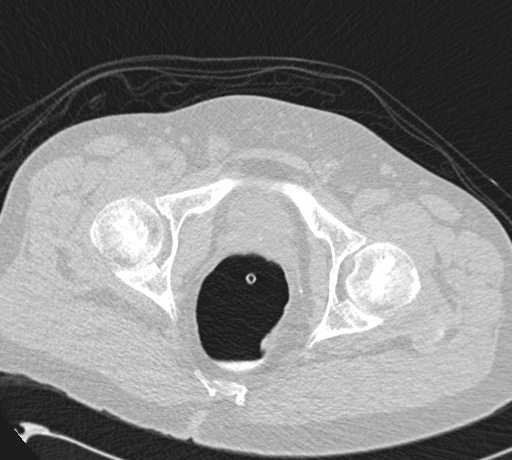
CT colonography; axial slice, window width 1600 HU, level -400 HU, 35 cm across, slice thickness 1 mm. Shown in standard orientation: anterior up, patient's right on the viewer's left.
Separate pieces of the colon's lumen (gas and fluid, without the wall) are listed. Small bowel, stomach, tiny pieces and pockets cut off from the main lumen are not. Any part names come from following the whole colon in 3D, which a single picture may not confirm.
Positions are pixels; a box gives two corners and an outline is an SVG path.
Position: supine (lying on the back), as the fluid layers on the posterior side.
Height: about 15 cm below the top of the iliac crests. One piece of colon lumen.
1. Rectum, near the midline: x1=196 y1=256 x2=288 y2=370; 5.5 cm wide; about 5% fluid, tagged (340 HU), up to 9 mm deep, fluid at x1=213 y1=358 x2=262 y2=370.
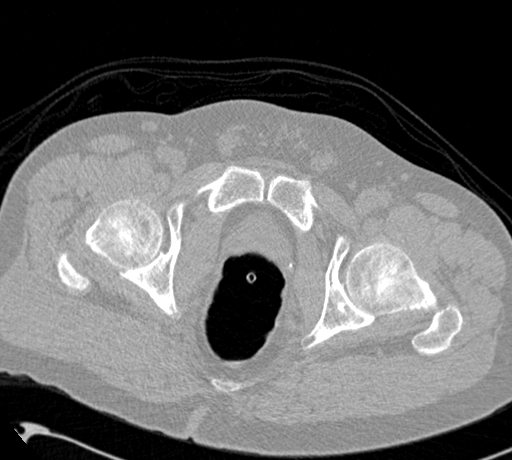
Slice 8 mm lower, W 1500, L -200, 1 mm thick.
One piece of colon lumen.
1. Rectum, near the midline: x1=206 y1=254 x2=283 y2=365; 4.3 cm wide; under 5% fluid, up to 4 mm deep, fluid at x1=227 y1=360 x2=239 y2=365.
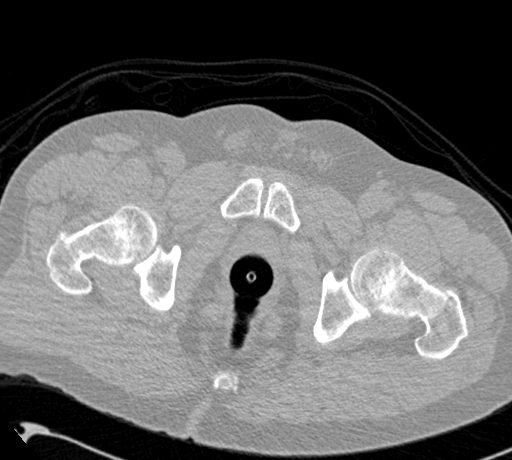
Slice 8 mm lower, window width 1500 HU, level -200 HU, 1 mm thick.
One piece of colon lumen.
1. Rectum, near the midline: outline M248 256L262 259L269 266L272 279L269 288L255 298L257 303L252 311L244 316L245 326L243 327L246 329L241 334L243 336L241 342L236 346L233 332L235 325L239 324L241 320L235 307V299L239 294L232 286L230 276L234 264Z; 2.7 cm wide; filled with gas.